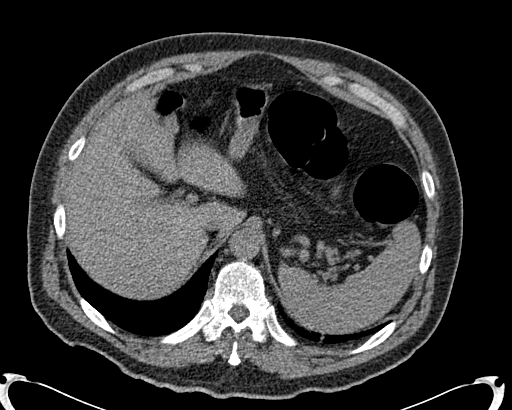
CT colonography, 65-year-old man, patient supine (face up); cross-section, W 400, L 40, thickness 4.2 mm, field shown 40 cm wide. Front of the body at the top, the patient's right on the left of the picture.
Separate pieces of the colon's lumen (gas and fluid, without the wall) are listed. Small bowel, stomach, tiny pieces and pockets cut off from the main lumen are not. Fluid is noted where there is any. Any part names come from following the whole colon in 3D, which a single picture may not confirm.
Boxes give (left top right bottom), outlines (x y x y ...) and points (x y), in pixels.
Height: about 17 cm above the top of the iliac crests. The open lumen of the colon shows in 3 places.
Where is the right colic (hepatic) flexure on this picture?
On the patient's right, (162 94 181 107), 1.1 cm wide.
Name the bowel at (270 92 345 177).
Left colic (splenic) flexure running into the transverse colon, 3.4 cm wide.
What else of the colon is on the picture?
Descending colon near the left colic (splenic) flexure, on the patient's left, (355 165 416 222), 4.0 cm wide.